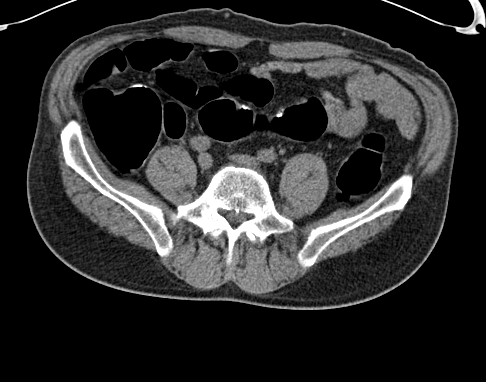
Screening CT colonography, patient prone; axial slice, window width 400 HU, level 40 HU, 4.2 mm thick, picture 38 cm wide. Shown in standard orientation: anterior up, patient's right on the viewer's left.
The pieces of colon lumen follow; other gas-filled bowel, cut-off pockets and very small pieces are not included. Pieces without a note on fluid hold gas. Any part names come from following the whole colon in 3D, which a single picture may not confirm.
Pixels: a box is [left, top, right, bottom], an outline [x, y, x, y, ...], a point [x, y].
The slice lies about 3 cm below the iliac crests. Colon lumen: 5 pieces.
Cecum, on the patient's right, at [85, 88, 160, 167]: 4.8 cm wide. Sigmoid colon, near the midline, at [200, 101, 251, 139]: 2.7 cm wide. Sigmoid colon, on the patient's left, at [277, 100, 325, 139]: 2.6 cm wide. Sigmoid-descending junction, on the patient's left, at [338, 150, 379, 192]: 2.2 cm wide. Sigmoid-descending junction, on the patient's left, at [365, 135, 381, 149]: 1.0 cm wide.